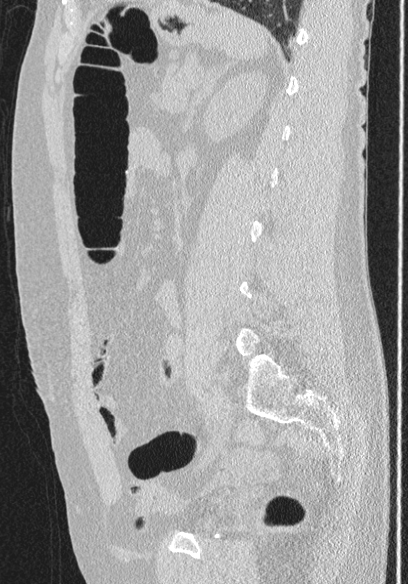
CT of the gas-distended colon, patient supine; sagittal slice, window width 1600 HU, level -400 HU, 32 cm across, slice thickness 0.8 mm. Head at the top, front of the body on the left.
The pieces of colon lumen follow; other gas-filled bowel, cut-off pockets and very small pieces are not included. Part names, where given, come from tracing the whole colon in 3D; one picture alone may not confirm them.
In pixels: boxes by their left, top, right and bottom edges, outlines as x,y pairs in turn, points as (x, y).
The plane lies 4 cm left of the midline. Colon lumen: 7 pieces.
1. Loop of colon: (l=73, t=66, r=128, b=247); 4.0 cm wide; filled with gas.
2. Loop of colon: (l=81, t=46, r=119, b=66); 1.4 cm wide; gas only.
3. Loop of colon: (l=86, t=33, r=106, b=45); 0.8 cm wide; gas-filled, no fluid.
4. Loop of colon: (l=89, t=250, r=113, b=262); 0.9 cm wide; filled with gas.
5. Loop of colon: (l=107, t=7, r=156, b=61); 2.8 cm wide; gas only.
6. Loop of colon: outline (171,431,178,432,181,436,184,433,188,434,195,441,199,440,202,445,192,446,194,448,191,458,183,466,170,470,161,469,155,475,145,478,135,475,129,466,131,453,156,437); 2.8 cm wide; a little fluid, up to 6 mm deep, fluid at (l=195, t=440, r=202, b=447).
7. Rectum: (l=265, t=497, r=303, b=525); 1.9 cm wide; gas only.